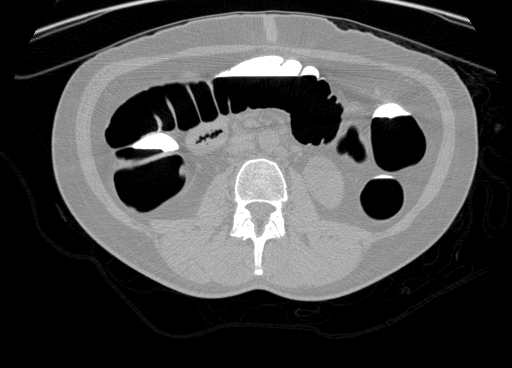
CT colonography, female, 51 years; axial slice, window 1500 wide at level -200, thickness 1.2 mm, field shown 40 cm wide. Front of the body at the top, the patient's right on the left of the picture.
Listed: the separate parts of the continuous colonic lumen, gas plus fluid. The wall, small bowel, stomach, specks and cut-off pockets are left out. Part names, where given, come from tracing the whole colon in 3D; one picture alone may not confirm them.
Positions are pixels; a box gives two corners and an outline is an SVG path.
Patient prone (lying on the front): fluid settles along the anterior wall.
Level: about 6 cm above the iliac crests. 9 separate pieces of colon lumen.
Transverse colon running into the hepatic flexure, on the patient's right, at outline M170 84L184 86L198 116V123L184 130L179 128L175 109L165 96L173 128L163 129V121L153 112L156 129L145 132L128 144L111 146L105 132L117 109L143 91Z: 2.8 cm wide, gas-filled, no fluid. Ascending colon near the hepatic flexure, on the patient's right, at x1=114 y1=155 x2=184 y2=211: 3.4 cm wide, no fluid. Hepatic flexure running into the ascending colon, on the patient's right, at outline M152 134L153 148H151L150 151L155 152L154 153L148 154L146 156L132 158H126L123 156H118L116 154L118 151L126 148L132 149L135 143Z: 1.3 cm wide, about 45% fluid, tagged bright, near 1920 HU, up to 13 mm deep, fluid at x1=133 y1=134 x2=153 y2=150. Ascending colon near the hepatic flexure, on the patient's right, at x1=157 y1=133 x2=162 y2=148: 0.4 cm wide, filled with fluid, tagged (2080 HU). Transverse colon near the hepatic flexure, on the patient's right, at outline M200 82L205 83L208 87L213 104L217 112L216 116L211 120L202 119L195 96L190 87V84L194 85Z: 1.3 cm wide, gas-filled, no fluid. Transverse colon, across the midline, at outline M268 56L293 60L302 67L311 66L327 83L326 98L334 96V103L342 108L337 130L329 141L324 142L322 137L318 144L300 142L292 132L291 113L279 107L247 105L233 112L228 97L227 113L220 111L213 83L221 77L219 74L244 61Z: 3.9 cm wide, about 25% fluid, tagged bright, near 1210 HU, up to 20 mm deep, fluid at x1=219 y1=56 x2=321 y2=80. Transverse colon, on the patient's left, at outline M350 128L355 130L358 141L361 144L364 151V156L359 161H357L351 154H349L348 151L341 152L338 149L340 142L347 135Z: 1.3 cm wide, gas-filled, no fluid. Descending colon, on the patient's left, at x1=361 y1=175 x2=402 y2=218: 3.1 cm wide, fluid fills about 5%, tagged bright, near 590 HU, up to 4 mm deep, fluid at x1=373 y1=175 x2=392 y2=179. Transverse colon, on the patient's left, at x1=371 y1=104 x2=425 y2=170: 3.9 cm wide, about 15% fluid, contrast-tagged, about 1910 HU, up to 13 mm deep, fluid at x1=374 y1=104 x2=409 y2=120.
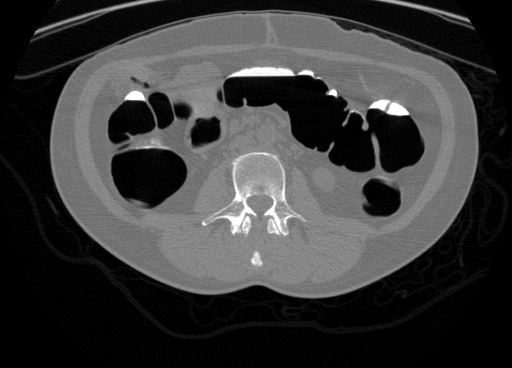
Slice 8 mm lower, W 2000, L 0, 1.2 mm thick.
Colon lumen: 6 pieces.
Hepatic flexure, on the patient's right, at x1=108 y1=101 x2=154 y2=142: 2.5 cm wide, gas-filled; some tagged residue lies along the wall. Ascending colon near the hepatic flexure, on the patient's right, at x1=112 y1=143 x2=186 y2=206: 4.5 cm wide, about 5% fluid, tagged bright, near 280 HU, up to 6 mm deep, fluid at x1=138 y1=143 x2=168 y2=150. Transverse colon running into the hepatic flexure, on the patient's right, at outline M154 93L163 94L167 98L173 116L171 122L162 128L158 126V119L156 113L149 101V97Z: 1.4 cm wide, no fluid. Transverse colon near the hepatic flexure, on the patient's right, at x1=174 y1=105 x2=188 y2=117: 0.9 cm wide, no fluid. Transverse colon, on the patient's left, at outline M252 67L286 68L295 73L311 71L326 86V96L341 97L346 102L342 127L354 113L362 120L361 129L367 131V112L374 102L385 99L398 103L418 131L423 146L421 155L412 164L387 171L381 164L380 145L373 131L370 141L374 165L370 169L358 171L334 163L329 153L335 142L332 140L324 151L316 145L306 146L292 133L288 111L276 102L249 105L244 96L239 106L226 102L224 83L228 76Z: 4.0 cm wide, about 10% fluid, tagged bright, near 950 HU, up to 10 mm deep, fluid at x1=228 y1=67 x2=319 y2=79 and x1=370 y1=99 x2=407 y2=116. Descending colon, on the patient's left, at x1=363 y1=179 x2=399 y2=215: 2.2 cm wide, gas only.
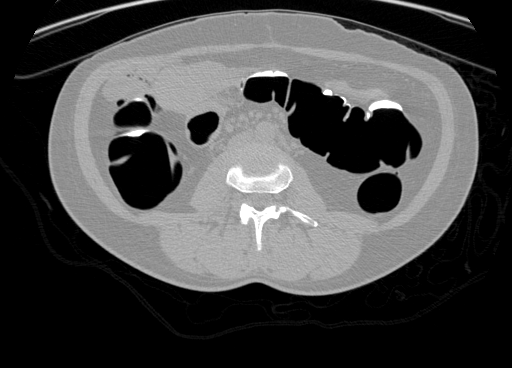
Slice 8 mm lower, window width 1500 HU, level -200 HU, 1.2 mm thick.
Colon lumen: 5 pieces.
Ascending colon near the hepatic flexure, on the patient's right, at x1=109 y1=133 x2=181 y2=208: 4.1 cm wide, gas-filled; some tagged residue lies along the wall. Hepatic flexure, on the patient's right, at x1=114 y1=102 x2=150 y2=125: 1.8 cm wide, gas-filled; some tagged residue lies along the wall. Transverse colon, near the midline, at x1=244 y1=71 x2=287 y2=106: 2.1 cm wide, fluid fills about 15%, tagged bright, near 940 HU, up to 5 mm deep, fluid at x1=250 y1=71 x2=287 y2=77. Transverse colon, on the patient's left, at outline M293 80L312 84L325 96L340 98L341 105L348 107L343 122L355 107L363 111L362 118L367 122L372 103L387 100L398 104L419 135L417 154L411 156L408 143L404 160L397 166L380 158L377 167L365 172L332 165L327 161L329 151L322 155L310 149L289 130L288 117L296 108L294 101L286 109Z: 4.0 cm wide, about 5% fluid, contrast-tagged, about 1490 HU, fluid at x1=368 y1=100 x2=401 y2=117. Descending colon, on the patient's left, at x1=358 y1=173 x2=400 y2=212: 2.9 cm wide, gas only.